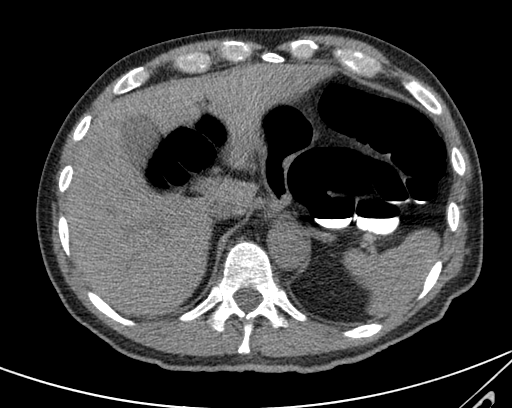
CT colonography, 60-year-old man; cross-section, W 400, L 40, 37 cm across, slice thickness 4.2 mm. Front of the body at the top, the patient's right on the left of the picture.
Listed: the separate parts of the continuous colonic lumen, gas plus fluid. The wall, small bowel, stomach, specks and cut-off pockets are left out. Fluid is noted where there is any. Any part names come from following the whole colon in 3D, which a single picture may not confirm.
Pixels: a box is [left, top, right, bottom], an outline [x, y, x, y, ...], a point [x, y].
Patient supine: fluid settles along the posterior wall.
Level: about 18 cm above the top of the iliac crests. Colon lumen: 6 pieces.
Loop of colon, on the patient's right, at outline [161, 153, 166, 154, 185, 173, 183, 178, 171, 180, 163, 173, 157, 164, 158, 156]: 1.1 cm wide. Loop of colon, on the patient's right, at outline [183, 130, 191, 131, 198, 135, 212, 147, 213, 154, 207, 163, 190, 169, 180, 159, 163, 147, 163, 143]: 2.2 cm wide. Loop of colon, on the patient's right, at [203, 121, 218, 139]: 0.6 cm wide. Loop of colon, on the patient's left, at outline [317, 149, 342, 150, 360, 158, 367, 177, 364, 187, 349, 189, 345, 181, 340, 187, 326, 188, 323, 195, 331, 201, 352, 204, 352, 215, 361, 214, 357, 211, 359, 206, 389, 207, 396, 217, 390, 230, 374, 231, 360, 226, 355, 219, 338, 227, 325, 226, 315, 219, 308, 205, 293, 193, 288, 179, 295, 161]: 3.0 cm wide, fluid fills about 20%, tagged bright, near 900 HU, up to 16 mm deep, fluid at [315, 210, 396, 232]. Loop of colon, on the patient's left, at outline [333, 87, 407, 107, 429, 123, 443, 146, 444, 158, 440, 163, 444, 166, 433, 192, 424, 202, 416, 201, 408, 185, 407, 181, 416, 180, 415, 175, 395, 161, 391, 150, 376, 148, 368, 137, 360, 139, 357, 126, 348, 133, 325, 119, 320, 104]: 3.4 cm wide, almost all gas. Loop of colon, on the patient's left, at outline [370, 160, 387, 166, 396, 174, 406, 195, 403, 199, 396, 201, 390, 199, 384, 196, 377, 188, 369, 167]: 1.7 cm wide.